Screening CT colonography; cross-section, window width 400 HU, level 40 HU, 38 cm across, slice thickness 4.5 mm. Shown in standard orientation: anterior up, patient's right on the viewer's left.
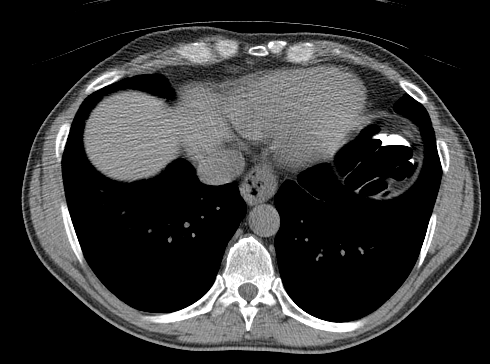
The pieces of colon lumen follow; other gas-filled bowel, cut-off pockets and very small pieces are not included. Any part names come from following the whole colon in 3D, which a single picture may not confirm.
Pixels: a box is [left, top, right, bottom], an outline [x, y, x, y, ...], a point [x, y].
Position: prone (face down), as the fluid layers on the anterior side.
Height: about 22 cm above the top of the iliac crests. 2 separate pieces of colon lumen.
| Part | Side | Place | Width | Content |
| --- | --- | --- | --- | --- |
| colon | on the patient's left | outline [367, 131, 373, 131, 367, 138, 371, 141, 376, 135, 384, 134, 399, 136, 408, 143, 410, 156, 391, 167, 394, 171, 410, 163, 402, 178, 376, 174, 356, 187, 348, 182, 348, 176, 364, 161, 358, 159, 345, 172, 339, 161, 340, 155, 344, 149, 360, 143, 361, 136] | 2.6 cm | about 15% fluid, tagged bright, near 930 HU, up to 11 mm deep, fluid at [375, 134, 408, 147] |
| colon | on the patient's left | [361, 180, 386, 192] | 0.8 cm | no fluid |
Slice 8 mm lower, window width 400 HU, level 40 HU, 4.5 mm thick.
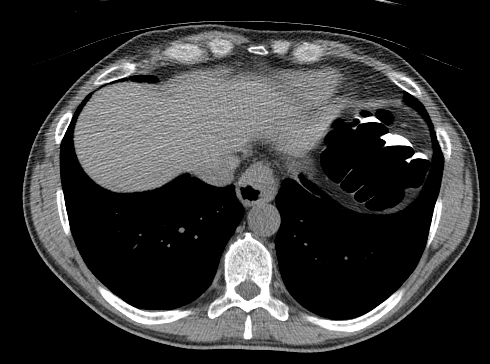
Colon lumen: one piece.
| Part | Side | Place | Width | Content |
| --- | --- | --- | --- | --- |
| colon | on the patient's left | outline [370, 123, 381, 124, 385, 134, 404, 138, 410, 143, 413, 155, 425, 157, 417, 184, 401, 185, 401, 198, 377, 208, 367, 203, 380, 191, 363, 200, 355, 197, 368, 184, 366, 181, 350, 191, 342, 187, 354, 165, 337, 181, 323, 163, 324, 152, 333, 147, 329, 136, 334, 130, 355, 131] | 4.4 cm | fluid fills about 5%, tagged bright, near 920 HU, up to 12 mm deep, fluid at [382, 133, 411, 147] and [411, 154, 425, 160] |
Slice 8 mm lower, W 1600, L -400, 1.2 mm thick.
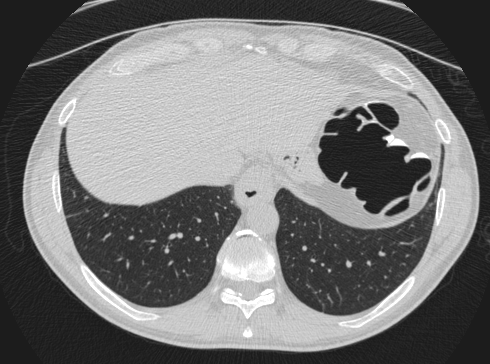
The open lumen of the colon shows in 3 places.
| Part | Side | Place | Width | Content |
| --- | --- | --- | --- | --- |
| colon | on the patient's left | outline [359, 107, 371, 118, 357, 112, 357, 132, 368, 124, 377, 124, 389, 132, 381, 137, 383, 140, 393, 136, 406, 144, 406, 164, 417, 153, 426, 155, 430, 162, 429, 170, 415, 180, 408, 194, 391, 199, 376, 213, 365, 208, 367, 201, 356, 195, 356, 186, 342, 186, 346, 170, 333, 181, 318, 160, 321, 138, 338, 134, 325, 131, 326, 124, 333, 119, 341, 120] | 4.4 cm | fluid fills about 5%, tagged (810 HU), up to 9 mm deep, fluid at [384, 136, 406, 147] and [411, 153, 427, 159] |
| colon | on the patient's left | outline [375, 102, 384, 104, 393, 109, 397, 115, 397, 123, 395, 126, 389, 128, 378, 120, 368, 106] | 1.4 cm | no fluid |
| colon | on the patient's left | [386, 199, 408, 215] | 0.6 cm | no fluid |